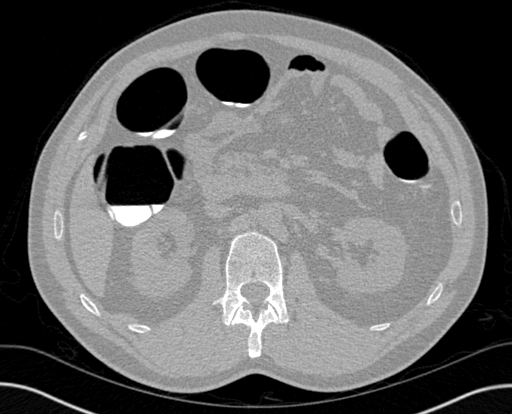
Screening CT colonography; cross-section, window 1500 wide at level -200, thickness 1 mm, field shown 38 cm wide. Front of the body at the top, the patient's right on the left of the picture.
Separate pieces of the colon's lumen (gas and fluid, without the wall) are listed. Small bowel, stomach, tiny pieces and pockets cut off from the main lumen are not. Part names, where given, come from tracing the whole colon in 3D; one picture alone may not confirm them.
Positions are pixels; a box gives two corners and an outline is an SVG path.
The fluid lies against the posterior wall of the bowel, so the patient is supine (face up).
Height: about 8 cm above the iliac crests. Colon lumen: 6 pieces.
| Part | Side | Place | Width | Content |
| --- | --- | --- | --- | --- |
| ascending colon | on the patient's right | x1=94 y1=155 x2=103 y2=180 | 0.4 cm | no fluid |
| ascending colon | on the patient's right | x1=106 y1=146 x2=172 y2=225 | 4.7 cm | about 20% fluid, contrast-tagged, about 1000 HU, up to 18 mm deep, fluid at x1=109 y1=202 x2=163 y2=225 |
| transverse colon near the hepatic flexure | on the patient's right | x1=117 y1=68 x2=186 y2=138 | 3.9 cm | about 5% fluid, tagged (980 HU), up to 8 mm deep, fluid at x1=142 y1=128 x2=177 y2=138 |
| ascending colon near the hepatic flexure | on the patient's right | outline M170 150L175 151L182 157L183 163L179 178L176 176L168 157L167 152Z | 1.0 cm | gas-filled, no fluid |
| transverse colon | near the midline | x1=196 y1=49 x2=269 y2=106 | 4.1 cm | a little fluid, contrast-tagged, about 810 HU, up to 4 mm deep, fluid at x1=223 y1=101 x2=246 y2=106 |
| descending colon | on the patient's left | x1=384 y1=132 x2=427 y2=178 | 2.8 cm | gas, with bright residue at its wall |
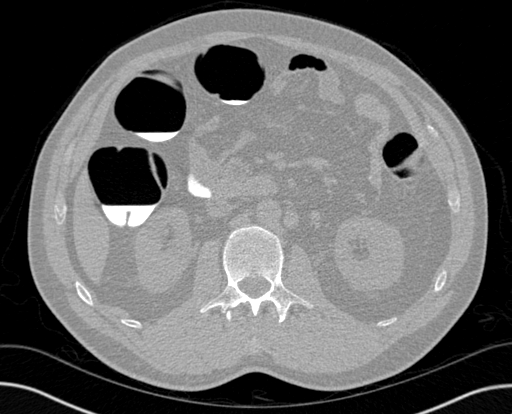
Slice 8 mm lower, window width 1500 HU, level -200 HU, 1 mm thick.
Colon lumen: 5 pieces.
| Part | Side | Place | Width | Content |
| --- | --- | --- | --- | --- |
| ascending colon | on the patient's right | x1=88 y1=147 x2=160 y2=226 | 4.3 cm | about 20% fluid, tagged (1000 HU), up to 18 mm deep, fluid at x1=102 y1=203 x2=155 y2=226 |
| transverse colon | on the patient's right | x1=115 y1=78 x2=185 y2=140 | 4.2 cm | about 10% fluid, tagged (1220 HU), up to 7 mm deep, fluid at x1=138 y1=131 x2=178 y2=140 |
| ascending colon near the hepatic flexure | on the patient's right | x1=154 y1=154 x2=166 y2=187 | 0.6 cm | gas-filled, no fluid |
| transverse colon | near the midline | x1=195 y1=45 x2=263 y2=104 | 3.8 cm | a little fluid, tagged bright, near 1230 HU, up to 4 mm deep, fluid at x1=225 y1=99 x2=246 y2=104 |
| descending colon | on the patient's left | outline M401 133L409 134L413 137L417 145L401 161L393 166H389L383 156L384 147L396 135Z | 1.7 cm | filled with gas |
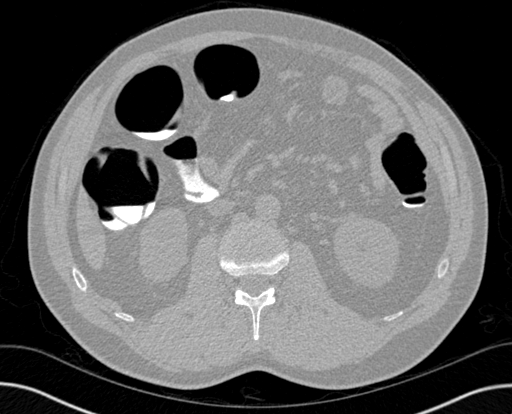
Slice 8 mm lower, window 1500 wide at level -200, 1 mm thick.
Colon lumen: 4 pieces.
| Part | Side | Place | Width | Content |
| --- | --- | --- | --- | --- |
| ascending colon | on the patient's right | x1=83 y1=148 x2=157 y2=230 | 4.1 cm | about 20% fluid, tagged (950 HU), up to 23 mm deep, fluid at x1=103 y1=200 x2=154 y2=230 |
| transverse colon | on the patient's right | x1=116 y1=66 x2=182 y2=139 | 4.1 cm | about 10% fluid, contrast-tagged, about 1120 HU, up to 10 mm deep, fluid at x1=135 y1=126 x2=176 y2=139 |
| transverse colon | near the midline | x1=194 y1=45 x2=258 y2=100 | 3.5 cm | under 5% fluid, contrast-tagged, about 1300 HU, up to 7 mm deep, fluid at x1=221 y1=92 x2=232 y2=100 |
| descending colon | on the patient's left | x1=382 y1=133 x2=425 y2=193 | 2.9 cm | no fluid |